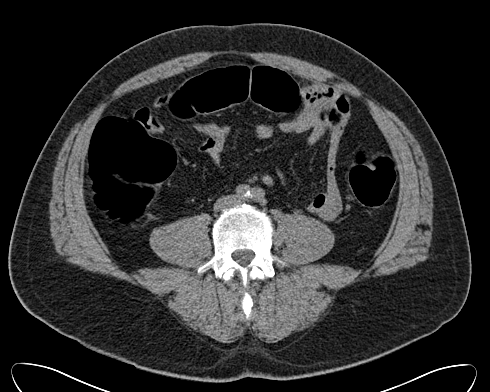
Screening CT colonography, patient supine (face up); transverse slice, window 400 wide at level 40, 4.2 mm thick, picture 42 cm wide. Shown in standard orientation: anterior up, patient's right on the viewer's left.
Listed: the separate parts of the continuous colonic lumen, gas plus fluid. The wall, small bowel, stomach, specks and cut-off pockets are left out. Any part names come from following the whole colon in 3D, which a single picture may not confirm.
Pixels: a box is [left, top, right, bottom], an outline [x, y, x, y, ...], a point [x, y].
Height: about 1 cm above the top of the iliac crests. 6 separate pieces of colon lumen.
1. Cecum, on the patient's right: [90, 118, 175, 180]; 4.0 cm wide; no fluid.
2. Cecum-ascending junction, on the patient's right: outline [96, 171, 115, 185, 126, 189, 134, 189, 148, 195, 146, 201, 134, 214, 128, 216, 120, 214, 116, 216, 112, 213, 111, 208, 104, 208, 97, 201, 96, 197, 103, 192, 96, 189, 97, 181, 94, 177, 94, 174, 97, 174]; 2.3 cm wide; gas-filled, no fluid.
3. Sigmoid colon, on the patient's right: outline [177, 93, 180, 94, 185, 103, 192, 111, 192, 114, 180, 115, 173, 109, 172, 101]; 1.2 cm wide; gas-filled, no fluid.
4. Sigmoid colon, near the midline: [184, 67, 248, 110]; 3.2 cm wide; gas only.
5. Sigmoid colon, near the midline: [252, 67, 297, 110]; 3.2 cm wide; no fluid.
6. Descending colon, on the patient's left: [350, 159, 394, 205]; 2.7 cm wide; no fluid.
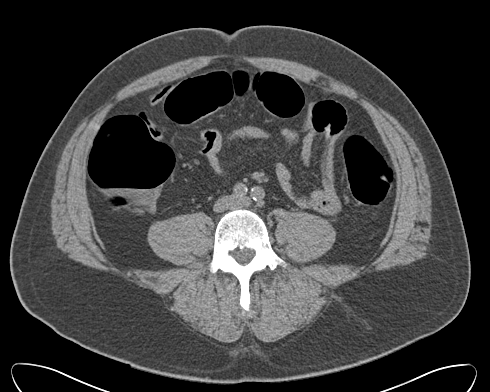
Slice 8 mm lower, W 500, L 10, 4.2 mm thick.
The open lumen of the colon shows in 5 places.
1. Cecum, on the patient's right: [89, 116, 173, 211]; 5.8 cm wide; 20% of it is fluid, untagged (20 HU), up to 23 mm deep, fluid at [99, 185, 159, 211].
2. Sigmoid colon, on the patient's right: [165, 72, 231, 122]; 3.2 cm wide; no fluid.
3. Sigmoid colon, near the midline: [234, 73, 247, 92]; 1.1 cm wide; no fluid.
4. Sigmoid colon, on the patient's left: [258, 73, 303, 116]; 3.0 cm wide; no fluid.
5. Descending colon near the sigmoid colon, on the patient's left: [345, 137, 387, 202]; 2.8 cm wide; gas-filled, no fluid.
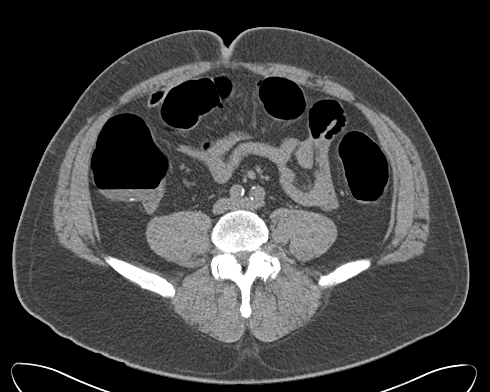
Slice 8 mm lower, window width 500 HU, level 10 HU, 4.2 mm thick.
The open lumen of the colon shows in 5 places.
1. Cecum, on the patient's right: [92, 115, 164, 204]; 5.7 cm wide; 20% of it is fluid, not tagged, about 30 HU, up to 17 mm deep, fluid at [97, 185, 159, 204].
2. Sigmoid colon, on the patient's right: outline [205, 79, 211, 82, 218, 102, 204, 112, 194, 109, 196, 119, 187, 127, 165, 120, 162, 115, 162, 108, 169, 93, 184, 83]; 2.6 cm wide; no fluid.
3. Sigmoid colon, near the midline: [216, 80, 229, 94]; 0.9 cm wide; gas only.
4. Sigmoid colon, on the patient's left: [260, 78, 302, 117]; 3.0 cm wide; gas only.
5. Junction of the sigmoid and descending colon, on the patient's left: [340, 132, 386, 199]; 3.5 cm wide; gas-filled, no fluid.